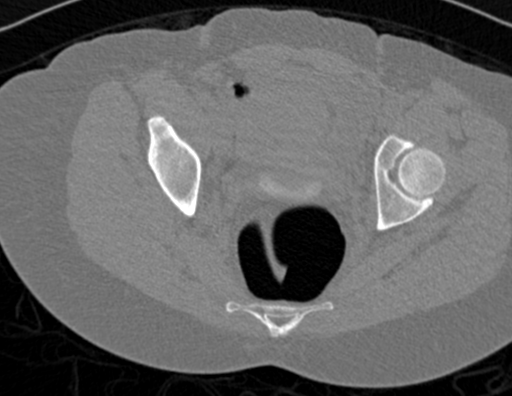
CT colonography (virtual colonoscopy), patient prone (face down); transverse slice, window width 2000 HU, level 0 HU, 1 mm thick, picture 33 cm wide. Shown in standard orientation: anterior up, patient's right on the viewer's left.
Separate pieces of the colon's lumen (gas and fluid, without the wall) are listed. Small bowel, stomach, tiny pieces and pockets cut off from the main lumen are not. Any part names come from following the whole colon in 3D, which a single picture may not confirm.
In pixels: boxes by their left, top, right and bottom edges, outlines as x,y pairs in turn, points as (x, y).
Level: about 11 cm below the top of the iliac crests. One piece of colon lumen.
Rectum near the sigmoid colon at (l=238, t=208, r=344, b=300): 4.2 cm wide, gas only.